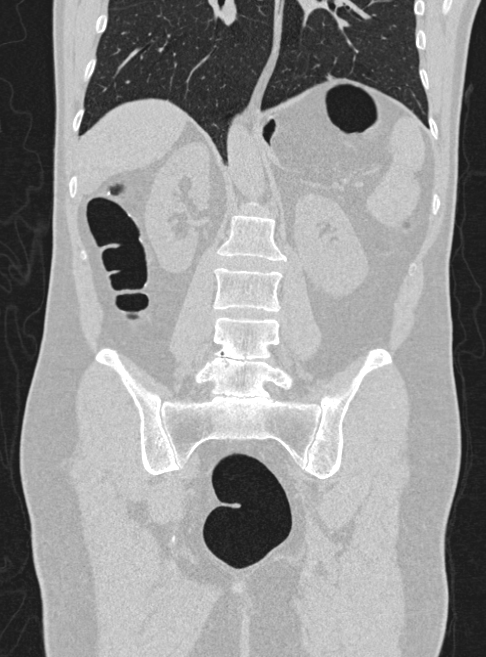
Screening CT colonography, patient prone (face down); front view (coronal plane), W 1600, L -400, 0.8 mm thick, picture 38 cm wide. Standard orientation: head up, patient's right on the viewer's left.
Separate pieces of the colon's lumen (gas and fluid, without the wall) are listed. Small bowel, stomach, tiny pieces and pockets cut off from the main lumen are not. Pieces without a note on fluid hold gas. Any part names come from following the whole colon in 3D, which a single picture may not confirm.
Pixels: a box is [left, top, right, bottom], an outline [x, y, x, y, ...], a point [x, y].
Colon lumen: 4 pieces.
1. Loop of colon, on the patient's right: outline [98, 198, 120, 207, 138, 231, 137, 239, 143, 250, 146, 271, 140, 288, 115, 289, 112, 286, 110, 276, 121, 270, 108, 270, 103, 252, 121, 245, 111, 242, 99, 246, 96, 241, 88, 221, 87, 207, 90, 201]; 3.0 cm wide.
2. Loop of colon, on the patient's right: [116, 294, 147, 310]; 1.3 cm wide.
3. Rectum, near the midline: [204, 454, 291, 567]; 4.5 cm wide.
4. Loop of colon, on the patient's left: [326, 85, 375, 132]; 3.4 cm wide.